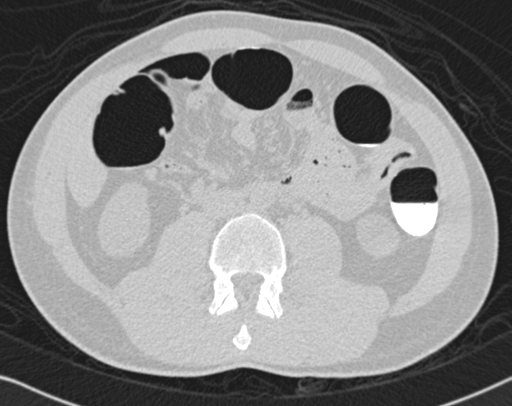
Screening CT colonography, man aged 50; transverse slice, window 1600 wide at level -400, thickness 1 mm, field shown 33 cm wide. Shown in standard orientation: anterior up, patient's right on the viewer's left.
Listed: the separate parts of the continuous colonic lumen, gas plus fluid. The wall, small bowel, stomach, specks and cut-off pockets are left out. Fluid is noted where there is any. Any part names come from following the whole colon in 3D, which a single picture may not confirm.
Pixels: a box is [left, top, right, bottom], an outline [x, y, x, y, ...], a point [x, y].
Position: supine, as the fluid layers on the back side.
Level: about 5 cm above the iliac crests. Colon lumen: 4 pieces.
Ascending colon, on the patient's right, at [93, 76, 172, 165]: 4.1 cm wide. Transverse colon, near the midline, at [212, 49, 291, 109]: 3.7 cm wide. Transverse colon, on the patient's left, at [334, 86, 390, 142]: 3.5 cm wide. Descending colon, on the patient's left, at [391, 168, 437, 235]: 2.9 cm wide, about 50% fluid, tagged bright, near 1300 HU, up to 23 mm deep, fluid at [391, 200, 437, 235].